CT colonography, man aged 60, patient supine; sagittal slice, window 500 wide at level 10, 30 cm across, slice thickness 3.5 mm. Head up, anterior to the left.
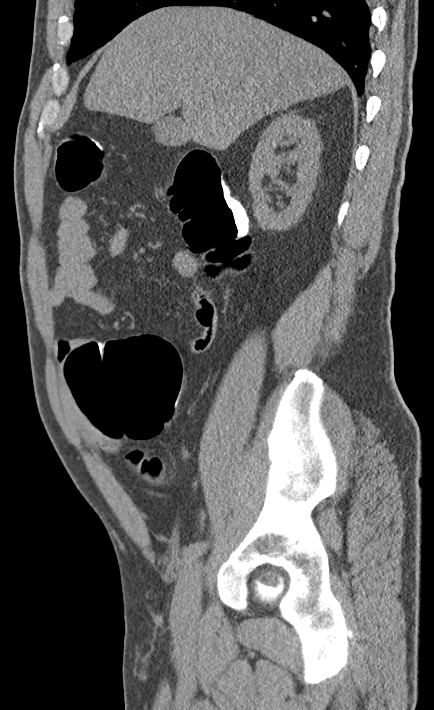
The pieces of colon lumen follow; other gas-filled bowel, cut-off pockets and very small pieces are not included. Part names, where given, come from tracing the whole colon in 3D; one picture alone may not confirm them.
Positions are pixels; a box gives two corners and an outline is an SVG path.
The plane lies 7 cm right of the midline. The open lumen of the colon shows in 3 places.
1. Colon: x1=56 y1=139 x2=98 y2=189; 2.8 cm wide; filled with gas.
2. Colon: x1=65 y1=336 x2=181 y2=438; 5.5 cm wide; gas, with bright residue at its wall.
3. Colon: outline M194 150L205 152L216 165L221 195L236 230L232 240L249 239L246 248L227 260L213 261L208 257L217 252L216 245L198 250L190 246L183 230L193 218L180 217L184 206L176 211L171 206L176 193L170 191L178 167Z; 3.2 cm wide; gas-filled; some tagged residue lies along the wall.